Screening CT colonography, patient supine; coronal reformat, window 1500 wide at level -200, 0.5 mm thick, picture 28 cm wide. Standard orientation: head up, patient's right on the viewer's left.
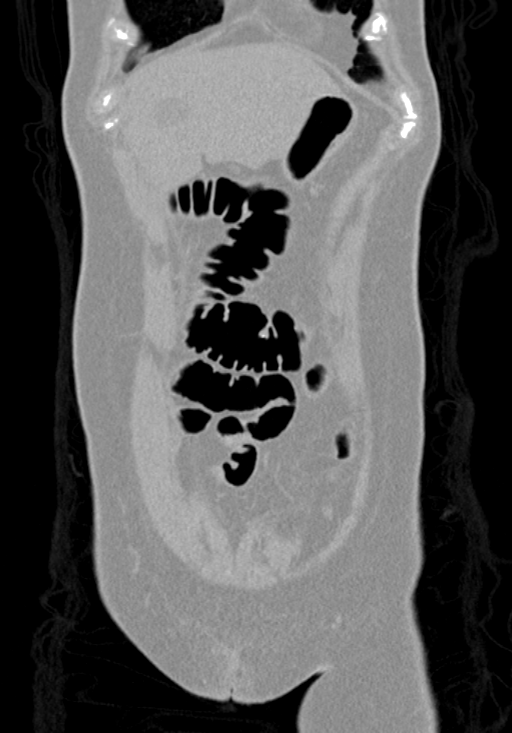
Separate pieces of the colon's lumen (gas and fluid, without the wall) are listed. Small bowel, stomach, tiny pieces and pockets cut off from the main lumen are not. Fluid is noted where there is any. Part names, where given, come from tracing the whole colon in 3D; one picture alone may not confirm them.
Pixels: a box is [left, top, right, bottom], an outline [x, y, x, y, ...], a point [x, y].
4 separate pieces of colon lumen.
1. Right colic (hepatic) flexure, on the patient's right: [179, 186, 189, 211]; 0.5 cm wide.
2. Transverse colon, near the midline: [187, 301, 299, 371]; 2.2 cm wide.
3. Right colic (hepatic) flexure, on the patient's right: [193, 181, 210, 214]; 0.8 cm wide.
4. Transverse colon running into the right colic (hepatic) flexure, near the midline: outline [219, 178, 227, 178, 251, 193, 276, 190, 286, 199, 283, 207, 273, 211, 286, 218, 281, 251, 277, 254, 265, 246, 262, 252, 266, 264, 251, 268, 255, 277, 227, 276, 228, 281, 242, 288, 238, 293, 225, 292, 204, 278, 217, 271, 209, 265, 222, 262, 212, 252, 221, 246, 232, 247, 237, 240, 229, 231, 240, 230, 239, 224, 253, 213, 248, 198, 241, 203, 240, 216, 235, 221, 224, 220, 229, 204, 220, 214, 215, 213]; 1.9 cm wide.